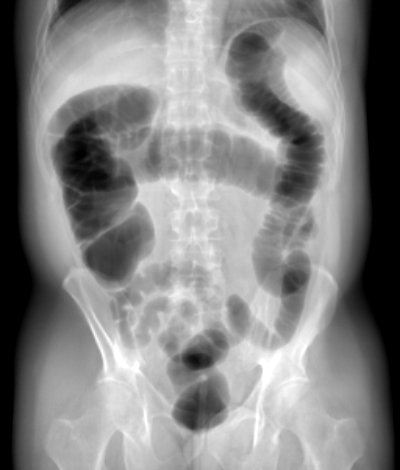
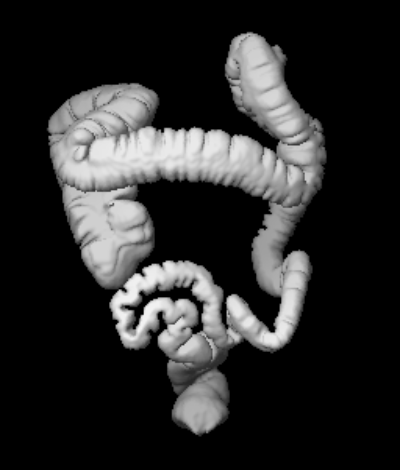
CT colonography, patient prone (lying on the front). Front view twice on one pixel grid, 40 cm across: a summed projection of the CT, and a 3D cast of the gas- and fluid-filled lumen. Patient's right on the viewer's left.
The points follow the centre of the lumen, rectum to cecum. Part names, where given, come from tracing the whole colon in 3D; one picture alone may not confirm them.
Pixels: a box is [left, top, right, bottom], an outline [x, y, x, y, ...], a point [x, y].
Rectum: [198, 426] -> [203, 404] -> [188, 376] -> [185, 368].
Upper rectum or lowest sigmoid colon: [185, 368] -> [208, 355] -> [200, 349].
Sigmoid colon: [200, 349] -> [184, 352] -> [177, 327] -> [173, 309] -> [146, 326] -> [126, 327] -> [129, 297] -> [160, 278] -> [196, 274] -> [214, 306] -> [222, 340] -> [239, 316] -> [242, 316] -> [270, 341] -> [290, 314] -> [297, 283] -> [299, 276].
Junction of the sigmoid and descending colon: [299, 276] -> [296, 276] -> [272, 276] -> [267, 258].
Descending colon: [267, 258] -> [282, 222] -> [299, 186] -> [310, 148] -> [290, 122] -> [263, 107] -> [245, 78] -> [243, 68].
Left colic (splenic) flexure: [243, 68] -> [258, 55] -> [265, 92].
Transverse colon: [265, 92] -> [288, 124] -> [303, 156] -> [291, 187] -> [260, 174] -> [227, 162] -> [188, 158] -> [149, 158] -> [110, 164] -> [79, 165] -> [90, 137] -> [126, 125] -> [126, 107].
Hepatic flexure: [126, 107] -> [90, 111] -> [73, 138].
Ascending colon: [73, 138] -> [83, 174] -> [93, 190].
Cecum-ascending junction: [93, 190] -> [95, 211].
Cecum: [95, 211] -> [113, 242] -> [113, 251].
Length along the centre, lowest rectum to cecum: 193 cm. Gas 2,240 mL, fluid 20 mL. Widest in the cecum, 5.3 cm. Above the top of the iliac crests, the splenic flexure rises 21 cm and the hepatic flexure 14 cm.